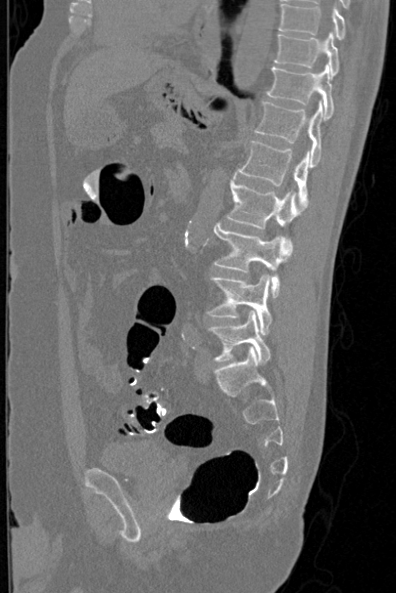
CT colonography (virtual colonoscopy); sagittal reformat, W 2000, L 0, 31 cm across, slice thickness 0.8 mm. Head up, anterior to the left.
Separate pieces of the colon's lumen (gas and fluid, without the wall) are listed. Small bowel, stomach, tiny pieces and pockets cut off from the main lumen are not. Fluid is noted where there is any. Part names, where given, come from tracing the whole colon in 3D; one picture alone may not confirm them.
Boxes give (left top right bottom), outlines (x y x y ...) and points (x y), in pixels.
The fluid lies against the front wall of the bowel, so the patient is prone (face down).
The plane lies 2 cm left of the midline. 7 separate pieces of colon lumen.
Loop of colon at outline (111 164 118 165 118 171 112 174 116 179 126 181 130 175 135 175 142 186 141 212 129 223 120 224 112 221 101 203 92 199 83 188 83 181 88 175 97 170 101 171): 3.1 cm wide, about 15% fluid, tagged (390 HU), up to 14 mm deep, fluid at (83 170 100 200). Loop of colon at (127 323 158 369): 2.2 cm wide, gas, with bright residue at its wall. Loop of colon at outline (152 403 154 403 155 405 155 413 158 416 159 420 154 422 152 422 151 420 149 422 153 427 152 428 146 430 139 430 139 428 144 427 136 416 131 415 137 413 137 407 139 406 144 410 147 410): 1.1 cm wide, gas-filled; some tagged residue lies along the wall. Loop of colon at outline (154 286 165 288 173 297 175 305 171 321 169 323 156 325 164 328 163 335 160 328 136 316 140 313 138 309 140 298 149 288): 2.8 cm wide. Loop of colon at (165 414 211 447): 2.5 cm wide. Rectum at outline (234 451 247 454 260 475 258 488 249 495 243 508 217 521 169 519 168 513 190 487 196 470 202 464 229 456): 4.6 cm wide, fluid fills about 10%, contrast-tagged, about 1830 HU, fluid at (247 483 259 499) and (167 499 192 521). Loop of colon at (213 99 223 109): 0.7 cm wide.